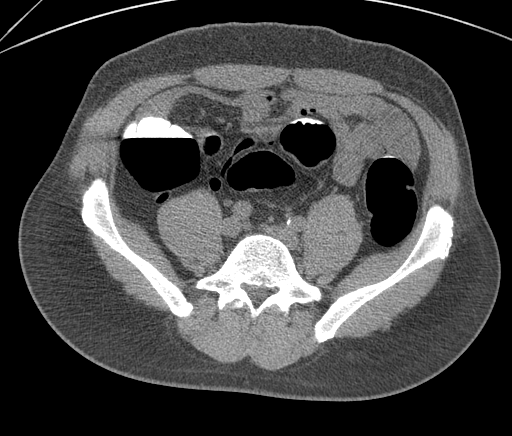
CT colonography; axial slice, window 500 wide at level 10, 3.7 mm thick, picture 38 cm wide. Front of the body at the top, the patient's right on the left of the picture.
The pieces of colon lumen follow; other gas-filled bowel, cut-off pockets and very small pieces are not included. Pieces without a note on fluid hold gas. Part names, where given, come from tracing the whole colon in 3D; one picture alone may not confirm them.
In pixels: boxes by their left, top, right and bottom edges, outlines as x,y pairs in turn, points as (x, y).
Position: prone (face down), as the fluid layers on the front side.
Height: about 2 cm below the iliac crests. Colon lumen: 4 pieces.
1. Cecum near the ascending colon, on the patient's right: (l=122, t=118, r=198, b=189); 4.8 cm wide; 25% of it is fluid, tagged (760 HU), up to 17 mm deep, fluid at (l=124, t=118, r=191, b=140).
2. Sigmoid colon, near the midline: (l=229, t=152, r=291, b=188); 2.5 cm wide.
3. Sigmoid colon, on the patient's left: (l=281, t=118, r=333, b=164); 2.9 cm wide; about 10% fluid, tagged bright, near 340 HU, up to 7 mm deep, fluid at (l=290, t=118, r=322, b=126).
4. Junction of the sigmoid and descending colon, on the patient's left: (l=367, t=159, r=415, b=243); 3.0 cm wide.